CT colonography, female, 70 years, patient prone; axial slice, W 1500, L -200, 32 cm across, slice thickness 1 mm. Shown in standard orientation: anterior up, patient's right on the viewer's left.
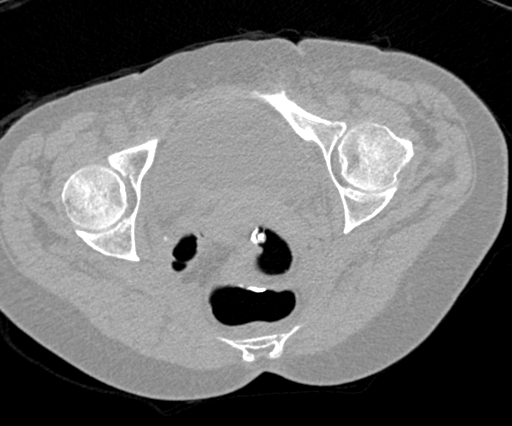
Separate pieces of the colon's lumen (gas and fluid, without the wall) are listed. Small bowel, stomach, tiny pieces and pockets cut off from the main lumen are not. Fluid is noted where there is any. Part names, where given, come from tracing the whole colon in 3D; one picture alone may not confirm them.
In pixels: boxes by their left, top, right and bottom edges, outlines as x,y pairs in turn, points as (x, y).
Level: about 12 cm below the top of the iliac crests. Colon lumen: 3 pieces.
1. Colonic loop, on the patient's right: outline (190,236,193,236,195,238,195,251,190,258,183,262,184,266,181,269,177,270,173,267,173,262,177,261,176,257,173,254,174,249,182,239); 1.2 cm wide.
2. Colonic loop, near the midline: (l=210, t=287, r=294, b=324); 2.3 cm wide; gas, with bright residue at its wall.
3. Rectum, near the midline: (l=259, t=230, r=291, b=273); 1.8 cm wide.